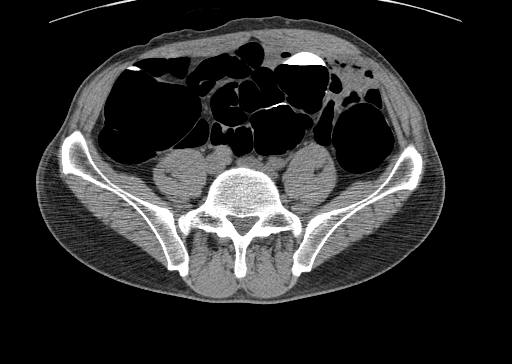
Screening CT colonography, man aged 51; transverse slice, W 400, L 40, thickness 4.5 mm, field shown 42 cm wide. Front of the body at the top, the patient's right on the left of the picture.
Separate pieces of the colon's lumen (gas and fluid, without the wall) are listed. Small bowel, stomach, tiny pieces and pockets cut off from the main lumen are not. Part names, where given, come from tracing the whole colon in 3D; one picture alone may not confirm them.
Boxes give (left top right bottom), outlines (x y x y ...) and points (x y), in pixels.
The fluid lies against the front wall of the bowel, so the patient is prone (face down).
Height: about 4 cm below the top of the iliac crests. Colon lumen: 5 pieces.
1. Cecum, on the patient's right: outline (105 128 124 137 141 149 152 154 137 162 126 162 116 159 107 152 100 143 100 134); 1.8 cm wide; no fluid.
2. Cecum, on the patient's right: (105 71 199 148); 5.0 cm wide; gas, with bright residue at its wall.
3. Sigmoid colon, on the patient's left: (252 105 302 153); 3.2 cm wide; gas-filled; some tagged residue lies along the wall.
4. Sigmoid colon, on the patient's left: (275 53 326 103); 3.6 cm wide; 20% of it is fluid, contrast-tagged, about 1120 HU, up to 12 mm deep, fluid at (284 53 324 67).
5. Sigmoid-descending junction, on the patient's left: (334 105 392 171); 3.2 cm wide; gas-filled, no fluid.
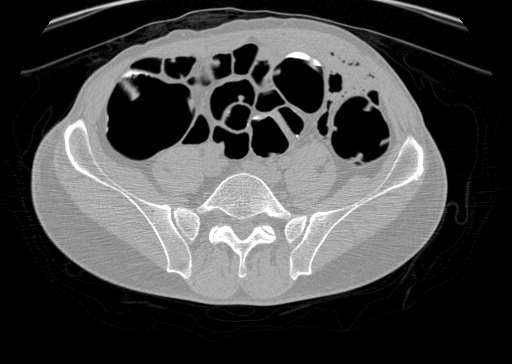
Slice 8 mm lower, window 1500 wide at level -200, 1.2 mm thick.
The open lumen of the colon shows in 6 places.
1. Cecum, on the patient's right: (107 75 192 159); 4.7 cm wide; gas-filled; some tagged residue lies along the wall.
2. Sigmoid colon, near the midline: (226 105 249 129); 1.4 cm wide; gas-filled, no fluid.
3. Sigmoid colon, near the midline: (251 117 287 156); 2.4 cm wide; gas, with bright residue at its wall.
4. Sigmoid colon, on the patient's left: (273 52 322 112); 3.2 cm wide; about 10% fluid, contrast-tagged, about 840 HU, fluid at (285 52 319 67).
5. Sigmoid colon, on the patient's left: outline (285 107 290 109 300 118 302 122 302 127 298 133 294 132 291 129 287 121 279 111 279 109); 1.1 cm wide; gas only.
6. Sigmoid-descending junction, on the patient's left: (332 97 388 160); 3.4 cm wide; gas-filled, no fluid.
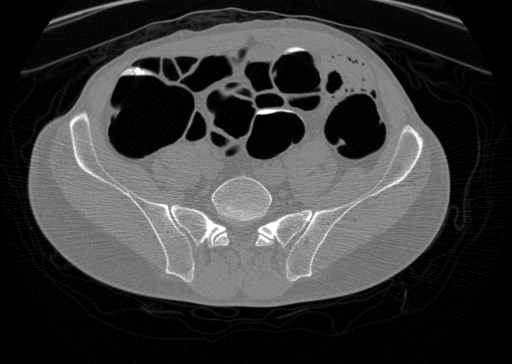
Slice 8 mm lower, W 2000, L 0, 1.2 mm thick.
Colon lumen: 7 pieces.
1. Cecum, on the patient's right: (109 68 193 157); 5.3 cm wide; under 5% fluid, tagged bright, near 690 HU, up to 8 mm deep, fluid at (120 68 148 77).
2. Sigmoid colon, near the midline: outline (215 91 225 100 232 96 251 102 250 106 254 109 254 112 248 129 244 134 234 137 214 123 216 114 209 108 207 101 209 95); 2.8 cm wide; gas-filled, no fluid.
3. Sigmoid colon, near the midline: (211 132 225 145); 0.8 cm wide; gas-filled, no fluid.
4. Sigmoid colon, near the midline: (246 112 303 158); 3.2 cm wide; gas, with bright residue at its wall.
5. Sigmoid colon, on the patient's left: (273 47 319 92); 3.0 cm wide; about 5% fluid, tagged (780 HU), up to 7 mm deep, fluid at (285 47 303 54).
6. Sigmoid colon, on the patient's left: (289 96 319 109); 1.0 cm wide; gas only.
7. Sigmoid-descending junction, on the patient's left: (325 94 385 158); 3.7 cm wide; gas-filled, no fluid.